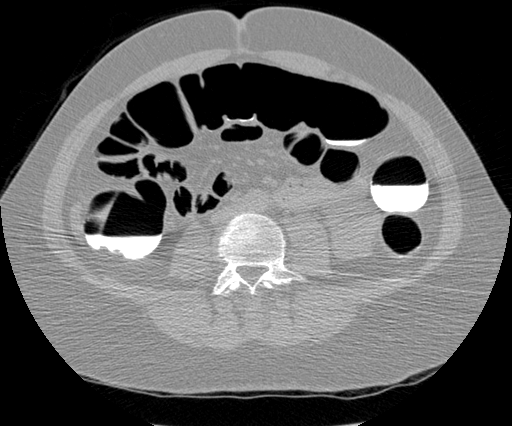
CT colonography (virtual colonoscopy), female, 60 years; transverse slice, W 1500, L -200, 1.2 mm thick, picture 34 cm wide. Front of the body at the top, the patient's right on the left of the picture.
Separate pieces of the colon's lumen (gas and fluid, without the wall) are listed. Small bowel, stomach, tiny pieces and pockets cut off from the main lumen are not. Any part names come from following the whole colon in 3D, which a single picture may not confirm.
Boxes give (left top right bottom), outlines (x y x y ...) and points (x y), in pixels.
The fluid lies against the back wall of the bowel, so the patient is supine.
The slice lies about 2 cm above the top of the iliac crests. The open lumen of the colon shows in 6 places.
Ascending colon, on the patient's right, at outline (145 180 154 182 165 199 156 245 138 258 126 257 105 246 94 248 86 237 87 223 92 223 91 226 96 228 95 234 103 235 120 193 145 202 135 185): 3.6 cm wide, about 35% fluid, tagged (1070 HU), up to 18 mm deep, fluid at (86 232 160 258). Ascending colon, on the patient's right, at (94 193 113 205): 0.6 cm wide, no fluid. Transverse colon, on the patient's right, at outline (162 82 168 82 174 87 183 117 192 134 188 143 177 147 160 144 157 138 132 117 127 108 128 102 134 96): 3.0 cm wide, gas-filled, no fluid. Transverse colon, across the midline, at outline (245 63 275 67 367 93 386 112 386 124 356 144 329 143 317 126 303 120 286 130 269 127 255 112 248 118 230 118 224 113 216 128 204 123 198 126 180 79 197 75 203 89 202 75 206 69 234 64 240 70): 3.9 cm wide, under 5% fluid, tagged bright, near 1220 HU, up to 4 mm deep, fluid at (327 139 364 144). Transverse colon, on the patient's left, at (372 157 426 215): 3.4 cm wide, about 60% fluid, contrast-tagged, about 1240 HU, up to 23 mm deep, fluid at (372 182 426 215). Descending colon, on the patient's left, at (382 216 420 252): 2.2 cm wide, gas only.
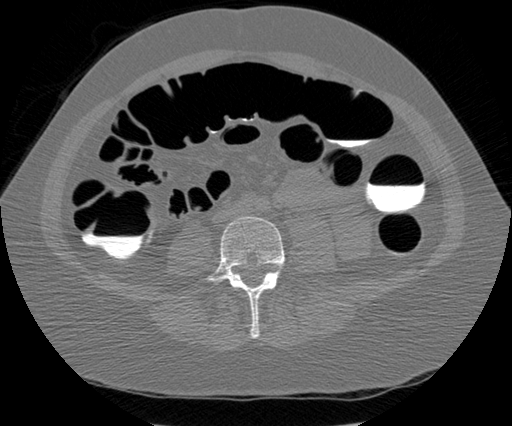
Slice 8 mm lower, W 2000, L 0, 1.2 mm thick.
The open lumen of the colon shows in 5 places.
Ascending colon, on the patient's right, at outline (93 180 100 183 103 186 103 188 98 193 77 205 73 199 74 192 82 183): 1.1 cm wide, gas-filled, no fluid. Ascending colon, on the patient's right, at outline (134 191 147 200 143 209 149 222 137 249 126 258 117 258 101 246 87 243 86 233 94 233 98 218 80 229 74 219 75 213 90 207 107 193 115 199): 3.3 cm wide, about 30% fluid, tagged bright, near 1060 HU, up to 18 mm deep, fluid at (86 232 143 258). Transverse colon, across the midline, at outline (246 62 301 76 304 83 310 78 345 85 351 89 352 100 367 93 388 108 392 122 375 140 346 146 329 141 320 126 302 113 275 121 259 116 257 111 249 118 224 114 220 128 204 127 207 136 202 141 194 142 186 134 182 138 184 146 169 148 156 143 149 129 128 107 131 99 157 85 173 97 168 81 171 79 180 89 181 76 204 76 210 69): 3.6 cm wide, a little fluid, contrast-tagged, about 1320 HU, up to 5 mm deep, fluid at (331 139 371 146). Transverse colon, on the patient's left, at (368 155 423 213): 3.5 cm wide, about 55% fluid, contrast-tagged, about 1250 HU, up to 22 mm deep, fluid at (368 182 423 213). Descending colon, on the patient's left, at (379 215 419 251): 2.4 cm wide, filled with gas.
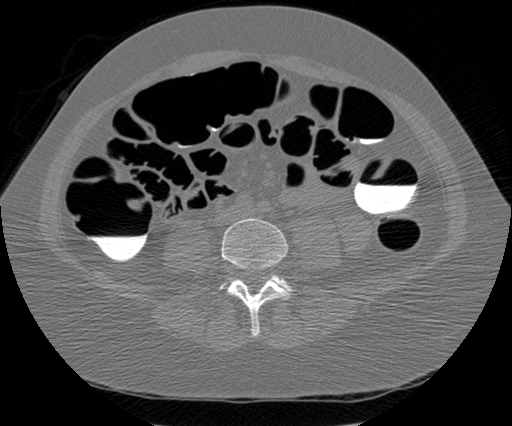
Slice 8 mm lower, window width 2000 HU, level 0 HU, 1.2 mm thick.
The open lumen of the colon shows in 6 places.
Ascending colon, on the patient's right, at outline (94 157 108 164 111 169 107 175 117 184 131 184 142 193 124 200 130 210 141 213 145 204 150 207 144 242 128 259 109 257 76 225 81 215 71 212 67 205 66 196 72 183 91 185 108 177 74 174 83 161): 3.3 cm wide, about 20% fluid, tagged bright, near 1160 HU, up to 19 mm deep, fluid at (87 233 145 260). Transverse colon, on the patient's right, at outline (243 62 258 63 262 74 266 67 277 74 272 101 248 114 226 113 217 127 207 123 209 134 202 141 164 142 156 127 132 107 139 92 157 83 222 67 226 70): 4.1 cm wide, gas-filled; some tagged residue lies along the wall. Transverse colon, on the patient's left, at (310 85 337 117): 1.6 cm wide, filled with gas. Transverse colon, on the patient's left, at (339 87 393 143): 3.0 cm wide, fluid fills about 5%, contrast-tagged, about 1220 HU, up to 5 mm deep, fluid at (354 136 382 143). Transverse colon, on the patient's left, at (358 160 416 213): 2.5 cm wide, 65% of it is fluid, tagged bright, near 1220 HU, up to 22 mm deep, fluid at (358 181 415 213). Descending colon, on the patient's left, at (378 220 419 249): 1.8 cm wide, no fluid.